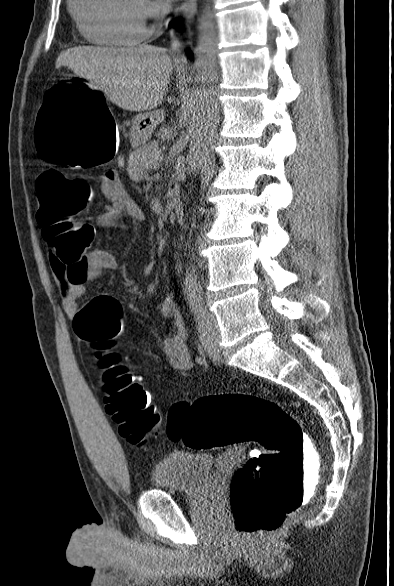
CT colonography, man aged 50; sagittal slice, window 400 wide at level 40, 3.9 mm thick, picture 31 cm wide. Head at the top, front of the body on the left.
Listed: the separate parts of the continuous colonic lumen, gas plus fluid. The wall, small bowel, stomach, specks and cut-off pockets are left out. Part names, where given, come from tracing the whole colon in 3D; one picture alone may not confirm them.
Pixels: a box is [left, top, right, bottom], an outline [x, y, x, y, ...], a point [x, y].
Position: supine, as the fluid layers on the posterior side.
The plane lies 1 cm left of the midline. 9 separate pieces of colon lumen.
1. Colon: [35, 85, 115, 166]; 5.0 cm wide; gas-filled; some tagged residue lies along the wall.
2. Colon: outline [49, 171, 59, 173, 70, 182, 77, 179, 81, 180, 86, 184, 87, 190, 73, 190, 75, 203, 80, 207, 77, 211, 63, 213, 53, 221, 42, 225, 37, 219, 37, 213, 41, 207, 38, 179]; 2.6 cm wide; gas-filled, no fluid.
3. Colon: [42, 222, 69, 238]; 0.7 cm wide; filled with gas.
4. Colon: outline [87, 227, 92, 228, 91, 239, 82, 248, 76, 259, 70, 262, 64, 261, 58, 254, 57, 247, 52, 243, 67, 234, 76, 234]; 1.9 cm wide; gas only.
5. Colon: [74, 297, 120, 339]; 2.7 cm wide; filled with gas.
6. Colon: [104, 368, 125, 378]; 0.6 cm wide; no fluid.
7. Colon: [106, 375, 130, 391]; 0.7 cm wide; gas-filled, no fluid.
8. Colon: outline [135, 384, 145, 394, 145, 404, 139, 407, 137, 411, 142, 413, 151, 408, 150, 416, 153, 419, 151, 425, 142, 430, 142, 436, 136, 442, 128, 438, 137, 431, 136, 429, 129, 431, 125, 435, 120, 432, 120, 426, 129, 422, 126, 418, 120, 421, 114, 419, 113, 417, 119, 414, 121, 410, 116, 409, 110, 413, 106, 408, 113, 403, 112, 401, 106, 402, 106, 399]; 1.9 cm wide; gas, with bright residue at its wall.
9. Colon: outline [229, 394, 264, 401, 296, 425, 303, 423, 318, 457, 313, 493, 306, 503, 286, 510, 280, 523, 271, 529, 259, 526, 245, 530, 236, 525, 233, 482, 248, 462, 258, 502, 262, 469, 266, 466, 260, 464, 261, 455, 282, 454, 281, 447, 268, 448, 256, 438, 249, 438, 199, 448, 186, 444, 182, 433, 173, 438, 168, 431, 169, 412, 176, 405, 185, 404, 187, 411, 204, 397]; 4.2 cm wide; fluid fills about 10%, contrast-tagged, about 880 HU, up to 18 mm deep, fluid at [297, 423, 319, 504].